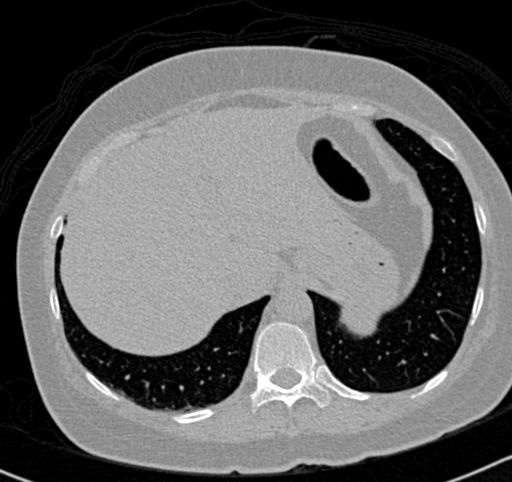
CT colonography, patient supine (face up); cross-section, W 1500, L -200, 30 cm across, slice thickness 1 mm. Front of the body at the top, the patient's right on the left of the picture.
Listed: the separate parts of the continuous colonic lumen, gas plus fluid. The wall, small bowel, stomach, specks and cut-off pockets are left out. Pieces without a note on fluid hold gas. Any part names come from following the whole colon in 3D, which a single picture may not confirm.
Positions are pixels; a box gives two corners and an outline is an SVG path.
The slice lies about 17 cm above the iliac crests. The open lumen of the colon shows in one place.
1. Left colic (splenic) flexure, on the patient's left: outline M322 140L329 142L330 147L362 177L368 189L367 198L354 200L340 194L319 173L313 155L314 148Z; 1.7 cm wide.